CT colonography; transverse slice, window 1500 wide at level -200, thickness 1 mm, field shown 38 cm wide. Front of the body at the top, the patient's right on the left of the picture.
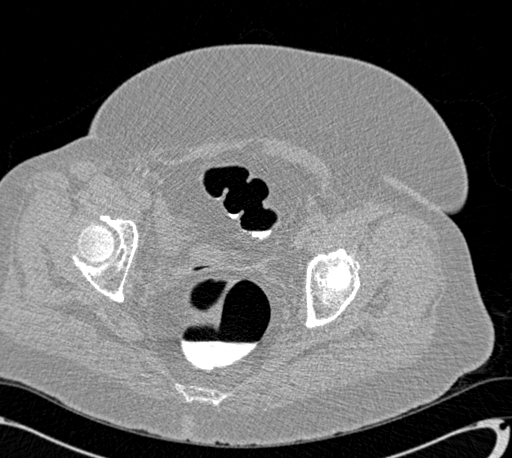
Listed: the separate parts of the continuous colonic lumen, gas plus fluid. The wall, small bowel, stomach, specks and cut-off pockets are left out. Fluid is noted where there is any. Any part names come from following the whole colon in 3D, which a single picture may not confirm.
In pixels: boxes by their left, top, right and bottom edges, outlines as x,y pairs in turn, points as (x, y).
Patient supine (lying on the back): fluid settles along the posterior wall.
Level: about 12 cm below the iliac crests. 3 separate pieces of colon lumen.
Colonic loop, near the midline, at outline (241,281,253,283,265,295,269,306,265,329,256,345,232,363,210,369,197,367,185,354,185,333,190,328,205,330,206,327,220,332,226,296): 3.5 cm wide, 35% of it is fluid, tagged bright, near 850 HU, up to 24 mm deep, fluid at (l=183, t=338, r=257, b=369). Colonic loop at outline (208,280,211,283,224,282,224,285,220,290,218,296,210,304,206,305,206,308,199,308,192,302,192,293,195,291,194,289,198,285): 1.6 cm wide. Colonic loop, near the midline, at outline (226,167,246,170,247,184,253,179,259,179,265,184,267,194,260,202,261,207,273,212,276,218,266,236,261,238,245,231,241,225,241,217,245,212,242,208,237,212,228,211,224,205,229,191,227,186,218,196,212,195,206,189,206,172): 2.1 cm wide, fluid fills about 5%, tagged bright, near 900 HU, up to 8 mm deep, fluid at (l=246, t=228, r=270, b=238).